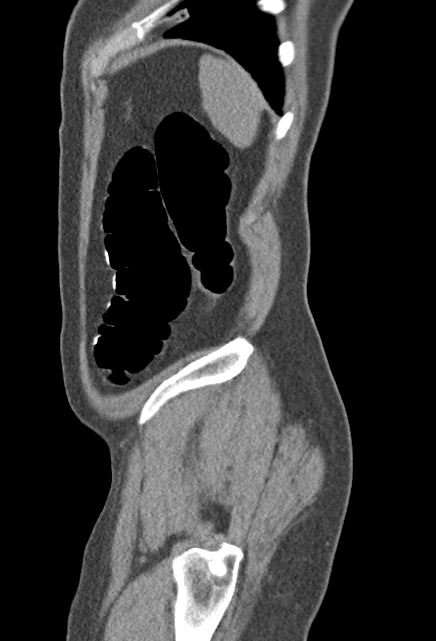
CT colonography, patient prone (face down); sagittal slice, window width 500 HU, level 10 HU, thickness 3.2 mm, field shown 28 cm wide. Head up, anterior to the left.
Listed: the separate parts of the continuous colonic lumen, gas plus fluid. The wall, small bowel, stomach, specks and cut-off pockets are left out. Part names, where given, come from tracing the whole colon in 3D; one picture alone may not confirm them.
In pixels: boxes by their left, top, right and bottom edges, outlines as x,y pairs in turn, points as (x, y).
The plane lies 13 cm left of the midline. Colon lumen: 2 pieces.
| Part | Place | Width | Content |
| --- | --- | --- | --- |
| transverse colon | outline (133,150,145,151,153,161,155,186,145,190,157,192,164,223,187,266,189,284,184,305,164,322,167,334,155,339,160,342,158,350,151,352,142,368,116,371,98,363,96,346,104,336,101,326,113,330,117,326,104,318,114,297,124,302,131,300,126,293,117,291,118,272,131,266,115,268,111,264,106,237,114,232,105,229,104,219,118,167) | 3.9 cm | gas, with bright residue at its wall |
| descending colon near the left colic (splenic) flexure | outline (172,115,188,117,225,155,221,173,228,188,222,207,224,234,220,241,229,247,231,256,224,265,229,267,229,280,220,291,204,283,203,270,194,263,198,252,181,239,163,194,156,137,162,122) | 4.0 cm | gas only |